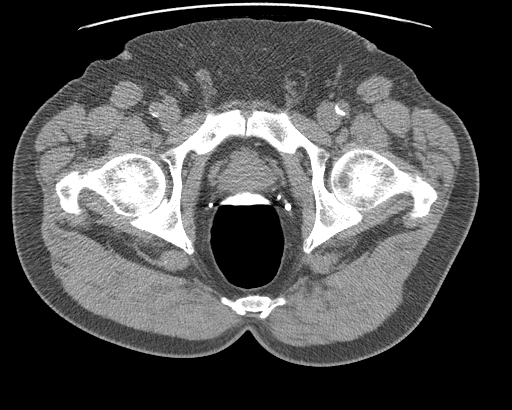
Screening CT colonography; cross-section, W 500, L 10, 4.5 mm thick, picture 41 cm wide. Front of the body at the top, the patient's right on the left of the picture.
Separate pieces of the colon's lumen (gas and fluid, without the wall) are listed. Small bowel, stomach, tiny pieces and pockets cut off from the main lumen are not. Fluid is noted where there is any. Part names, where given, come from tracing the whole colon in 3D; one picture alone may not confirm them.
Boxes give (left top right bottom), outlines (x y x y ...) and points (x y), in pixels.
Patient prone: fluid settles along the front wall.
The slice lies about 15 cm below the top of the iliac crests. One piece of colon lumen.
| Part | Side | Place | Width | Content |
| --- | --- | --- | --- | --- |
| rectum | near the midline | (212 192 281 287) | 5.4 cm | fluid fills about 10%, tagged bright, near 550 HU, up to 13 mm deep, fluid at (221 192 270 207) |